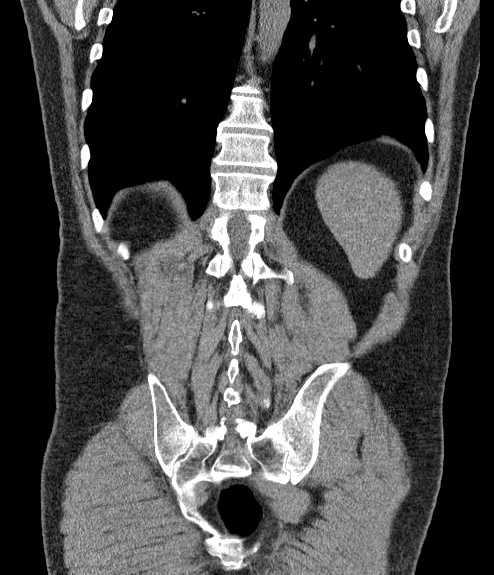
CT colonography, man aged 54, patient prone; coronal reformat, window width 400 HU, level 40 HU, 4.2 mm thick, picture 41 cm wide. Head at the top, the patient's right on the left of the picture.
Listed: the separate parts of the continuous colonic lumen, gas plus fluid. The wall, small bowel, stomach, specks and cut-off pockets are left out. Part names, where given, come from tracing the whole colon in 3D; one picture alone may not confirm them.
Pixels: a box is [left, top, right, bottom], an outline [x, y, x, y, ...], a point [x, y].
Colon lumen: one piece.
Rectum, near the midline, at [223, 489, 258, 528]: 2.5 cm wide, gas-filled, no fluid.